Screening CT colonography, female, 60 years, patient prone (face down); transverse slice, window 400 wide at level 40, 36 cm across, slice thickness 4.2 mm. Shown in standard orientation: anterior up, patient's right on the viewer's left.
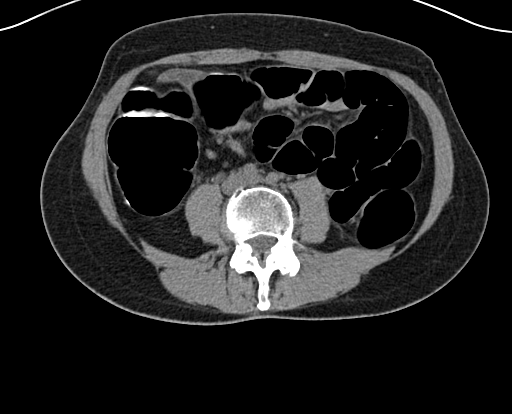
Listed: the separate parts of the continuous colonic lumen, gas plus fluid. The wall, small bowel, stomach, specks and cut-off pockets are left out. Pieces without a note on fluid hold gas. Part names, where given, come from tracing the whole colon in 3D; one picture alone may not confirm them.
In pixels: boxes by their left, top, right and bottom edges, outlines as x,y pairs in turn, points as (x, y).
Height: about 1 cm above the top of the iliac crests. The open lumen of the colon shows in 5 places.
Cecum near the ascending colon, on the patient's right, at (l=109, t=113, r=196, b=214): 4.6 cm wide, a trace of fluid. Cecum, on the patient's right, at (l=125, t=88, r=150, b=108): 1.2 cm wide. Cecum, on the patient's right, at (l=158, t=94, r=189, b=115): 1.3 cm wide. Transverse colon, on the patient's right, at (l=198, t=76, r=246, b=124): 2.8 cm wide. Descending colon, on the patient's left, at (l=361, t=192, r=413, b=244): 2.8 cm wide.
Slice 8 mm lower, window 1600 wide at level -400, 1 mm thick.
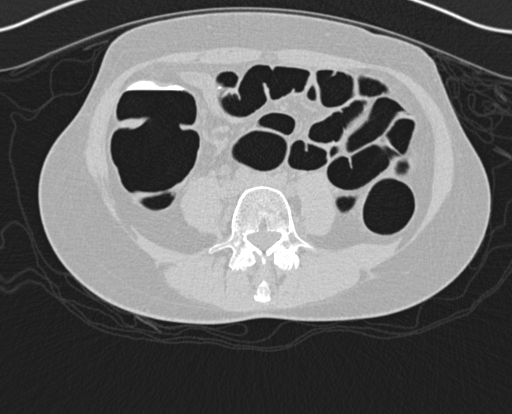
The open lumen of the colon shows in 4 places.
Cecum near the ascending colon, on the patient's right, at (l=111, t=81, r=198, b=191): 4.8 cm wide, about 5% fluid, tagged (750 HU), up to 8 mm deep, fluid at (l=126, t=81, r=183, b=91). Cecum-ascending junction, on the patient's right, at (l=142, t=194, r=173, b=208): 0.9 cm wide. Sigmoid colon, near the midline, at (l=233, t=131, r=285, b=170): 2.6 cm wide. Descending colon near the sigmoid colon, on the patient's left, at (l=364, t=179, r=413, b=233): 3.3 cm wide.
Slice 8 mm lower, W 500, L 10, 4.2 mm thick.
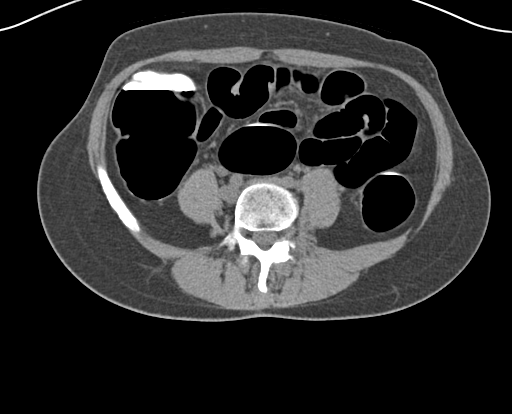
The open lumen of the colon shows in 4 places.
Cecum near the ascending colon, on the patient's right, at (l=113, t=73, r=194, b=198): 4.5 cm wide, fluid fills about 10%, contrast-tagged, about 720 HU, up to 14 mm deep, fluid at (l=122, t=73, r=174, b=92). Cecum, on the patient's right, at (l=182, t=76, r=192, b=90): 0.7 cm wide, fluid-filled, almost no gas, contrast-tagged, about 750 HU. Sigmoid colon, near the midline, at (l=220, t=124, r=294, b=173): 3.4 cm wide. Descending colon near the sigmoid colon, on the patient's left, at (l=363, t=176, r=413, b=229): 3.3 cm wide.